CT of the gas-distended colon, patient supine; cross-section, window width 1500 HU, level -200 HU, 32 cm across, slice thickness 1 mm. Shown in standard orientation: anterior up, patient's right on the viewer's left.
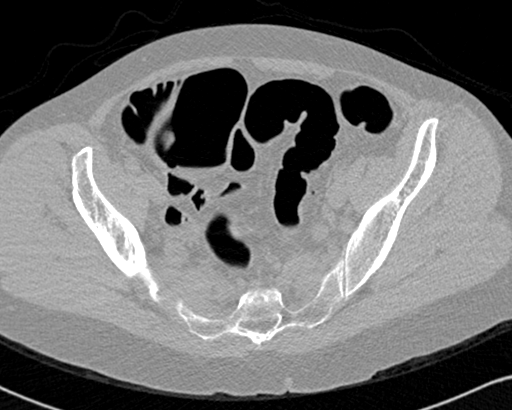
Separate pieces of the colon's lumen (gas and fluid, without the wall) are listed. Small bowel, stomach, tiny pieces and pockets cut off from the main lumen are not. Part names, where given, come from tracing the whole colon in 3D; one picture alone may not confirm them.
Pixels: a box is [left, top, right, bottom], an outline [x, y, x, y, ...], a point [x, y].
Height: about 9 cm below the top of the iliac crests. Colon lumen: 5 pieces.
Upper cecum or lowest ascending colon, on the patient's right, at outline [167, 82, 172, 82, 167, 97, 154, 110, 151, 120, 144, 129, 142, 142, 136, 141, 126, 131, 122, 120, 123, 112, 127, 107, 136, 116, 138, 115, 137, 108, 130, 100, 131, 95, 134, 92, 150, 89, 154, 97, 157, 93, 158, 85, 162, 85, 163, 92, 167, 87]: 1.3 cm wide, no fluid. Cecum, on the patient's right, at outline [225, 68, 241, 75, 246, 94, 227, 137, 224, 161, 206, 165, 206, 169, 211, 169, 209, 174, 193, 170, 198, 165, 169, 166, 156, 148, 159, 143, 166, 152, 176, 140, 171, 126, 167, 126, 185, 80]: 4.0 cm wide, almost all gas. Upper rectum or lowest sigmoid colon, near the midline, at outline [219, 217, 226, 220, 224, 225, 225, 233, 235, 241, 241, 243, 247, 249, 248, 259, 245, 263, 227, 261, 216, 253, 210, 243, 207, 236, 209, 227, 212, 222]: 1.4 cm wide, no fluid. Sigmoid colon, near the midline, at outline [283, 80, 300, 80, 321, 88, 331, 99, 338, 125, 329, 155, 308, 172, 299, 172, 305, 189, 296, 206, 295, 223, 282, 223, 277, 217, 276, 182, 284, 167, 285, 153, 296, 146, 307, 111, 303, 109, 293, 122, 285, 118, 281, 130, 264, 141, 254, 138, 245, 124, 249, 101, 256, 90]: 2.5 cm wide, filled with gas. Sigmoid colon, on the patient's left, at [341, 86, 391, 132]: 2.1 cm wide, no fluid.